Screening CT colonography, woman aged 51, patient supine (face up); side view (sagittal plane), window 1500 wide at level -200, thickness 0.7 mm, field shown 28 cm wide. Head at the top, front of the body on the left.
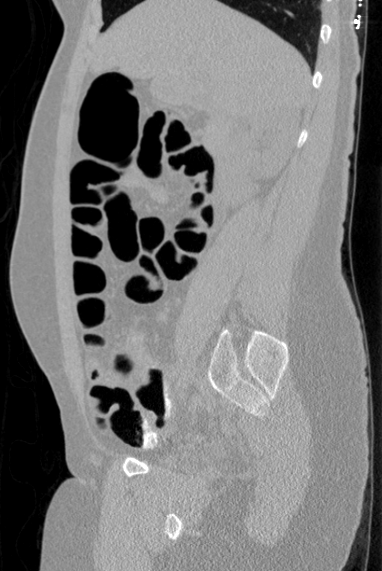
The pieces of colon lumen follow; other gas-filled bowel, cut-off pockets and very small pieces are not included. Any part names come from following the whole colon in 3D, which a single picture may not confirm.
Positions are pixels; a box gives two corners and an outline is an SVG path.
The plane lies 4 cm right of the midline. One piece of colon lumen.
Transverse colon at x1=79 y1=73 x2=138 y2=165: 4.3 cm wide, gas only.